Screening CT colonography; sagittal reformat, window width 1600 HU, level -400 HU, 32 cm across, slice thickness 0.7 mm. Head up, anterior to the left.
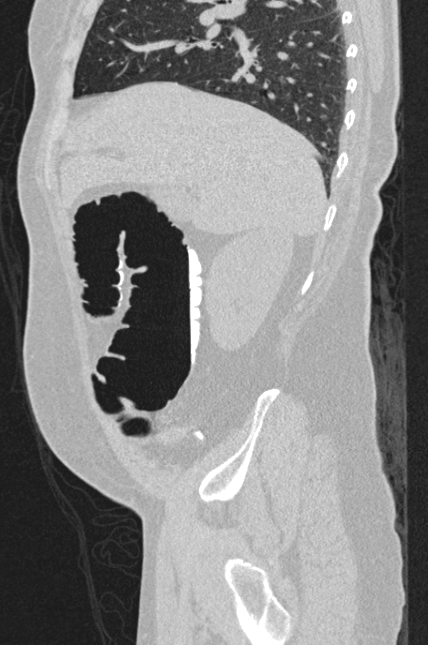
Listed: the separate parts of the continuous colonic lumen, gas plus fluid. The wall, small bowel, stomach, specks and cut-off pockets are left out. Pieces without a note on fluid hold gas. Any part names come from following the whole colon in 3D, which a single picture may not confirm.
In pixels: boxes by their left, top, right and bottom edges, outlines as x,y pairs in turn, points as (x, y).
The fluid lies against the back wall of the bowel, so the patient is supine (lying on the back).
The plane lies 7 cm right of the midline. The open lumen of the colon shows in 2 places.
1. Stretch from the right colic (hepatic) flexure to the cecum-ascending junction: (l=74, t=192, r=201, b=413); 5.3 cm wide; fluid fills about 5%, tagged bright, near 880 HU, up to 12 mm deep, fluid at (l=186, t=246, r=201, b=362) and (l=116, t=271, r=123, b=283).
2. Cecum: (l=122, t=418, r=148, b=434); 1.2 cm wide.